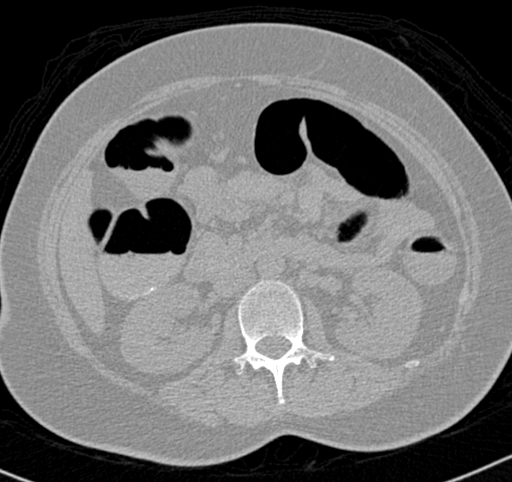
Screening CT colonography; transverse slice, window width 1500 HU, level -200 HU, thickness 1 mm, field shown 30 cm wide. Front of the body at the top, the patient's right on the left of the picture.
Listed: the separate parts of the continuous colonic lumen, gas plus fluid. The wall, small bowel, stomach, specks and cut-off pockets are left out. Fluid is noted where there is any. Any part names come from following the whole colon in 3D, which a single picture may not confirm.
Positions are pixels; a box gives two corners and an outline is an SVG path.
Patient supine (face up): fluid settles along the posterior wall.
Level: about 8 cm above the top of the iliac crests. Colon lumen: 5 pieces.
| Part | Side | Place | Width | Content |
| --- | --- | --- | --- | --- |
| ascending colon | on the patient's right | x1=90 y1=210 x2=110 y2=240 | 1.1 cm | gas |
| ascending colon | on the patient's right | x1=95 y1=199 x2=190 y2=300 | 4.2 cm | 50% of it is fluid, untagged (70 HU), up to 29 mm deep, fluid at x1=95 y1=251 x2=184 y2=300 |
| transverse colon | on the patient's right | outline M165 118H181L188 124L189 131L181 140H170L156 134L151 141L152 146L143 149L150 157L165 158L174 171L171 182L162 193L144 196L113 172L115 168L124 166L119 163L108 165L106 149L120 130L145 120L158 122Z | 2.3 cm | 35% of it is fluid, not tagged, about 40 HU, up to 18 mm deep, fluid at x1=113 y1=167 x2=174 y2=196 |
| transverse colon | on the patient's left | outline M291 99L328 104L372 133L402 165L407 185L404 193L401 189L391 197L370 195L350 184L337 167L315 154L304 115L297 128L306 153L301 164L282 174L265 169L255 152L260 115L271 104Z | 3.1 cm | gas |
| descending colon | on the patient's left | x1=410 y1=238 x2=452 y2=283 | 2.3 cm | 80% of it is fluid, not tagged, about 40 HU, up to 21 mm deep, fluid at x1=410 y1=248 x2=452 y2=283 |